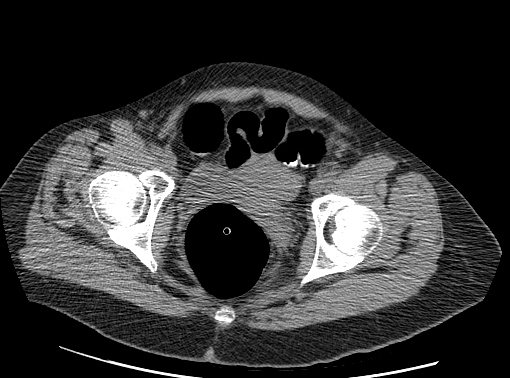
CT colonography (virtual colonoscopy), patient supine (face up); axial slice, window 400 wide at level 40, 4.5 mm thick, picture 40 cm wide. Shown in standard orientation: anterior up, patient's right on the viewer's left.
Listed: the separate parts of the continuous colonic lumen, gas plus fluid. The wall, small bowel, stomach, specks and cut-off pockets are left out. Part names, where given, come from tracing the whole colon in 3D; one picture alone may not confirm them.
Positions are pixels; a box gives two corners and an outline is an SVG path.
The slice lies about 14 cm below the iliac crests. Colon lumen: 3 pieces.
Colon, on the patient's right, at x1=185 y1=105 x2=220 y2=150: 2.6 cm wide, gas only. Colon, near the midline, at x1=186 y1=205 x2=268 y2=296: 5.7 cm wide, no fluid. Colon, on the patient's left, at outline M306 133L313 137H317L316 145L319 148V153L313 160L309 159L307 162L303 161L301 148L299 145L295 150V164H291L289 160H285L279 156L281 148L291 143L295 136Z: 1.4 cm wide, almost all gas.
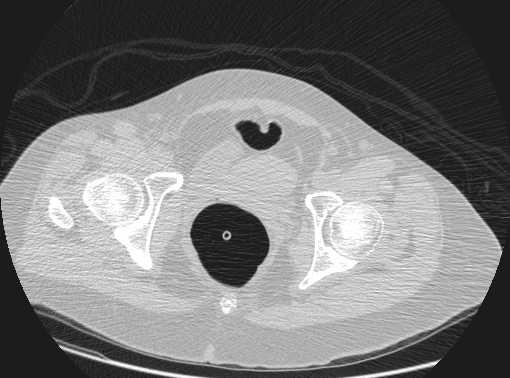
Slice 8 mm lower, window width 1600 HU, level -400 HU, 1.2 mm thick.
Colon lumen: one piece.
Rectum, near the midline, at x1=191 y1=204 x2=268 y2=286: 5.3 cm wide, filled with gas.
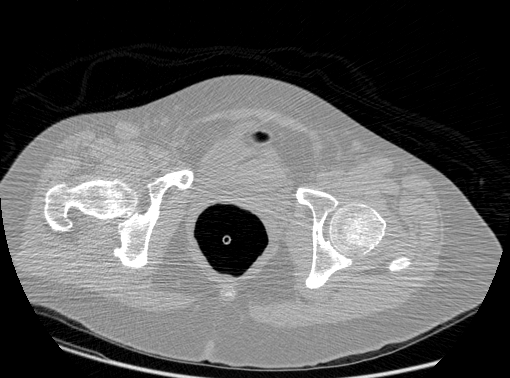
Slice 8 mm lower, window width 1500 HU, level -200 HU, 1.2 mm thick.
Colon lumen: one piece.
Rectum, near the midline, at x1=195 y1=204 x2=267 y2=275: 4.8 cm wide, gas-filled, no fluid.